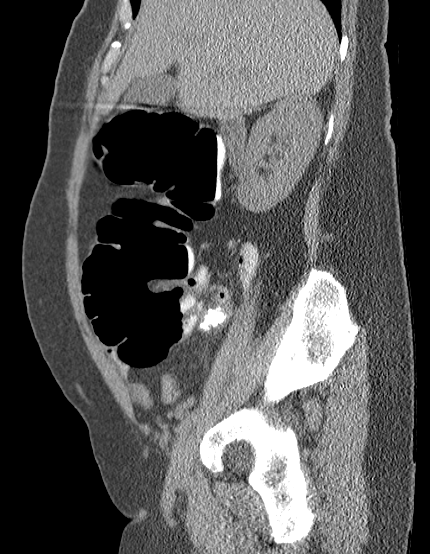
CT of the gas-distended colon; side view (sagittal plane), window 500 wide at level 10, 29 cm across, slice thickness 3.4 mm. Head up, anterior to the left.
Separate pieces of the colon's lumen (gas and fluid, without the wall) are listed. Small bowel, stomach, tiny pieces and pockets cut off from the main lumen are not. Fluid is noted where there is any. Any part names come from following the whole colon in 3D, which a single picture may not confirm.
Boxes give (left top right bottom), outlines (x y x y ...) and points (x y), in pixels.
Position: supine (face up), as the fluid layers on the back side.
The plane lies 7 cm right of the midline. 3 separate pieces of colon lumen.
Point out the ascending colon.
Outline (176 203 185 205 207 205 212 210 212 213 209 217 206 218 196 218 174 204), 0.9 cm wide.
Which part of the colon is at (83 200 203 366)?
Cecum near the ascending colon, 3.9 cm wide, fluid fills about 5%, about 150 HU, up to 18 mm deep, fluid at (184 247 192 272) and (177 299 203 337).
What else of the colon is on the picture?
Right colic (hepatic) flexure, (99 112 225 201), 4.0 cm wide, fluid fills about 5%, tagged bright, near 340 HU, up to 9 mm deep, fluid at (213 134 225 199).